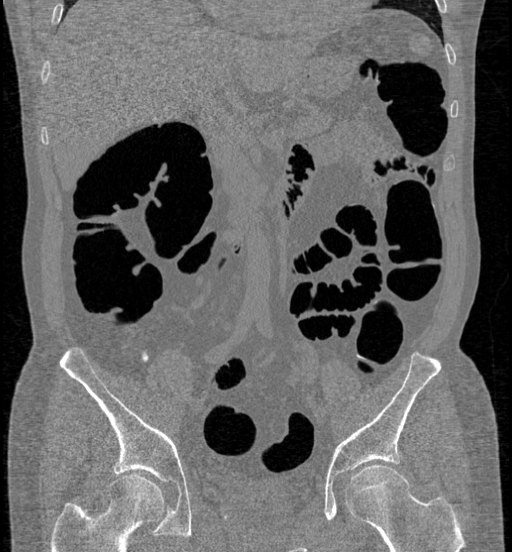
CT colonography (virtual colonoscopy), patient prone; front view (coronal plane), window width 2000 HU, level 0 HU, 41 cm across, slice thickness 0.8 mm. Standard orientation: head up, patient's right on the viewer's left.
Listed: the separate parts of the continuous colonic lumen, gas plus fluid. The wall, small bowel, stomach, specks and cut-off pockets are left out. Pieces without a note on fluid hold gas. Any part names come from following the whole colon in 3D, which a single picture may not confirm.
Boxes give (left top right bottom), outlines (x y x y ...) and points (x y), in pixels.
10 separate pieces of colon lumen.
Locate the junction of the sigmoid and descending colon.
On the patient's left, (357 303 402 363), 3.4 cm wide; on the patient's left, (359 362 371 372), 0.5 cm wide.
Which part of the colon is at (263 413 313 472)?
Sigmoid colon, 2.4 cm wide.
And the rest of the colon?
Ascending colon near the cecum, on the patient's right, (73 229 161 321), 4.5 cm wide.
Stretch from the transverse colon to the ascending colon, on the patient's right, outline (174 122 194 128 202 138 205 149 199 156 207 158 212 186 207 191 211 204 198 231 168 258 158 254 146 220 151 201 158 208 162 205 155 192 161 181 169 180 166 162 161 163 154 179 148 182 145 193 132 193 137 199 135 206 121 208 115 202 111 206 115 210 110 214 80 218 74 210 74 193 78 180 108 149 145 128 160 128), 4.1 cm wide.
Ascending colon, on the patient's right, (77 223 106 229), 0.5 cm wide.
Rectosigmoid region, near the midline, (204 406 255 454), 3.4 cm wide.
Descending colon running into the splenic flexure, on the patient's left, outline (368 59 380 67 421 63 437 73 444 91 439 106 445 112 446 128 436 150 422 156 405 148 387 113 394 100 384 100 378 92 379 69 373 77 370 66 366 75 360 72), 4.0 cm wide.
Descending colon, on the patient's left, (385 180 441 263), 4.0 cm wide.
Descending colon, on the patient's left, (387 265 439 299), 2.5 cm wide.